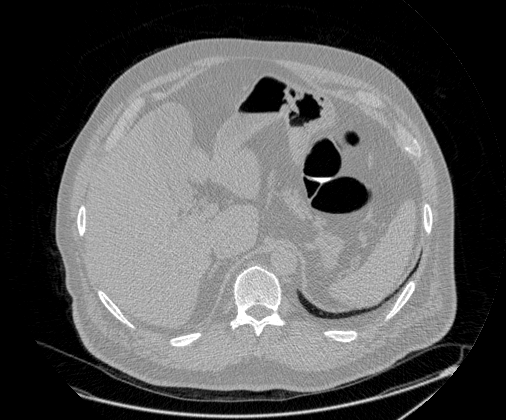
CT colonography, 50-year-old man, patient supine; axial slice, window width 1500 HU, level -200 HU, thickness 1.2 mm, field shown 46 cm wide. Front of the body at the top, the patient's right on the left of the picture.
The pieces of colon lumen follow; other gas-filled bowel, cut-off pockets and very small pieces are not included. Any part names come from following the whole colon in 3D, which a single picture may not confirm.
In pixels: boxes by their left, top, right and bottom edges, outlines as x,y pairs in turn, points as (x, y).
Height: about 20 cm above the top of the iliac crests. The open lumen of the colon shows in 4 places.
Transverse colon, on the patient's left, at (l=304, t=139, r=340, b=176): 2.8 cm wide, no fluid. Transverse colon, on the patient's left, at (l=304, t=177, r=319, b=197): 0.9 cm wide, gas-filled; some tagged residue lies along the wall. Splenic flexure running into the transverse colon, on the patient's left, at (l=311, t=177, r=367, b=212): 3.1 cm wide, gas-filled; some tagged residue lies along the wall. Transverse colon, on the patient's left, at (l=347, t=133, r=358, b=144): 0.9 cm wide, no fluid.